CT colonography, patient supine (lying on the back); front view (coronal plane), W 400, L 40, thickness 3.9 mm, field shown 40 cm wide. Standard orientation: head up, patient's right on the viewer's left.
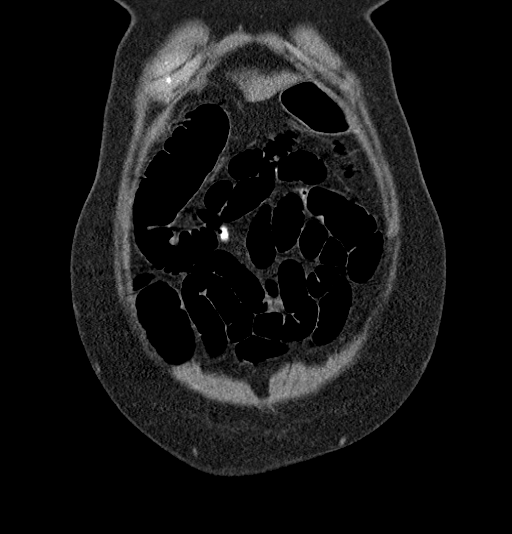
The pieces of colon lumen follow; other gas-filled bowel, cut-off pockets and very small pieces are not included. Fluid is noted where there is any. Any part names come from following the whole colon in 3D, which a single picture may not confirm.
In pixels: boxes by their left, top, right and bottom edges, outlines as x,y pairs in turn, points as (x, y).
3 separate pieces of colon lumen.
1. Transverse colon running into the hepatic flexure, on the patient's right: outline (205,106,221,110,226,118,227,133,221,149,215,153,215,160,198,187,169,221,144,223,141,227,146,232,168,230,171,234,165,242,174,249,180,246,182,234,187,233,192,241,195,231,201,237,205,230,214,242,185,268,168,271,165,264,158,268,139,245,136,198,155,158,161,152,172,155,165,148,167,140,177,138,174,132,179,127,188,130,185,122,191,123,191,115); 3.7 cm wide.
2. Cecum, on the patient's right: outline (157,283,165,285,175,293,178,299,176,311,182,312,187,320,191,336,190,350,178,360,159,352,160,348,153,342,149,335,150,330,139,313,138,296,144,289); 3.0 cm wide.
3. Transverse colon, on the patient's left: outline (313,189,339,197,362,209,366,216,373,219,375,228,370,233,373,236,379,235,380,248,373,268,364,280,352,279,348,267,350,255,360,246,353,244,348,248,328,227,324,213,316,213,309,207,309,194); 2.8 cm wide.